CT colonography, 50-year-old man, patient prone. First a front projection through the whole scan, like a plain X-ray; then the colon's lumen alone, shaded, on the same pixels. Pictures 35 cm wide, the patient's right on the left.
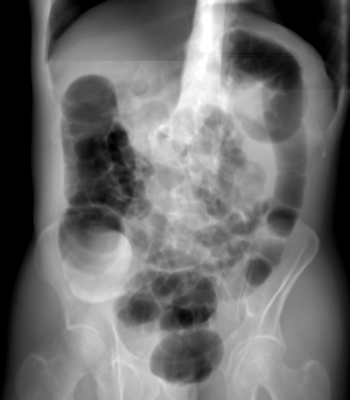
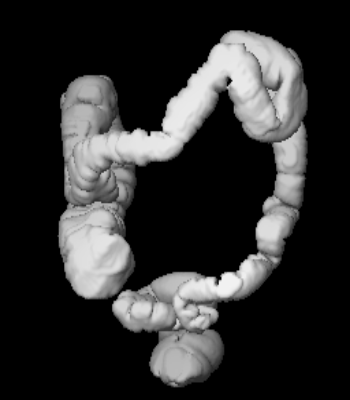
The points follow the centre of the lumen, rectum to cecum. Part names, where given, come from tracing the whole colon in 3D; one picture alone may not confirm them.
Positions are pixels; a box gives two corners and an outline is an SVG path.
Rectum: (x=178, y=377), (x=189, y=357), (x=181, y=323), (x=186, y=312).
Rectosigmoid region: (x=186, y=312), (x=205, y=303), (x=183, y=287).
Sigmoid colon: (x=183, y=287), (x=157, y=296), (x=142, y=312), (x=126, y=311), (x=161, y=318), (x=187, y=319), (x=210, y=317), (x=184, y=313), (x=200, y=290), (x=233, y=286), (x=257, y=270), (x=264, y=263), (x=269, y=257).
Junction of the sigmoid and descending colon: (x=269, y=257), (x=274, y=230), (x=281, y=220), (x=282, y=209).
Descending colon: (x=282, y=209), (x=292, y=177), (x=290, y=138), (x=282, y=100), (x=289, y=82).
Splenic flexure: (x=289, y=82), (x=265, y=60), (x=238, y=56).
Transverse colon: (x=238, y=56), (x=251, y=49), (x=284, y=73), (x=289, y=106), (x=263, y=125), (x=248, y=94), (x=230, y=61), (x=203, y=87), (x=182, y=121), (x=162, y=152), (x=126, y=149), (x=92, y=159), (x=89, y=189), (x=79, y=182), (x=81, y=142), (x=84, y=122).
Right colic (hepatic) flexure: (x=84, y=122), (x=91, y=94), (x=90, y=114).
Ascending colon: (x=90, y=114), (x=107, y=147), (x=112, y=182), (x=99, y=215), (x=98, y=234).
Upper cecum or lowest ascending colon: (x=98, y=234), (x=82, y=248).
Cecum: (x=82, y=248), (x=94, y=277).
The colon measures 184 cm along its middle. It holds 1,780 mL of gas and 230 mL of fluid. The largest share of the fluid, 100 mL, is in the transverse colon. The lumen is widest in the upper cecum or lowest ascending colon (4.5 cm). The splenic flexure is 15 cm and the hepatic flexure 11 cm above the top of the iliac crests.